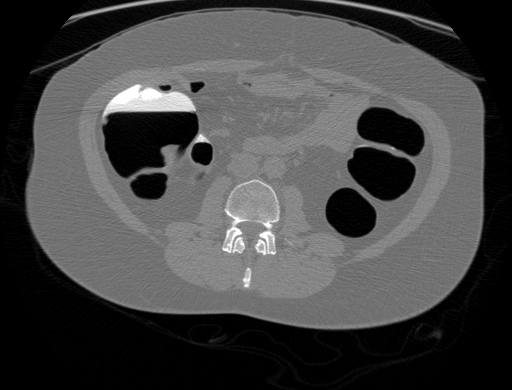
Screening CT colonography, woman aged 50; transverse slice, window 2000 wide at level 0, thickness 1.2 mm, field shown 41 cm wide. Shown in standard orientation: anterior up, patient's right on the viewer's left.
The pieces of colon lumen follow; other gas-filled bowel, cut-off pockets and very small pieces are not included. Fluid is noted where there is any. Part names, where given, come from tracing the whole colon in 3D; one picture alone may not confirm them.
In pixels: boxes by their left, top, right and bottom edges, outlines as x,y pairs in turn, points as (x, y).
Position: prone (face down), as the fluid layers on the front side.
The slice lies about 5 cm above the iliac crests. Colon lumen: 5 pieces.
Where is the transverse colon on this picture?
On the patient's left, (l=348, t=148, r=414, b=199), 3.5 cm wide; on the patient's left, outline (371,108,388,109,418,125,423,137,420,150,413,155,389,143,364,138,358,131,358,122,362,114), 2.7 cm wide.
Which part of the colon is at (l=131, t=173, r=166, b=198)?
Ascending colon near the cecum, 1.9 cm wide.
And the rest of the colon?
Cecum near the ascending colon, on the patient's right, (l=103, t=84, r=197, b=176), 5.2 cm wide, 30% of it is fluid, contrast-tagged, about 820 HU, up to 25 mm deep, fluid at (l=105, t=84, r=194, b=115).
Descending colon, on the patient's left, (l=326, t=188, r=375, b=236), 3.3 cm wide.